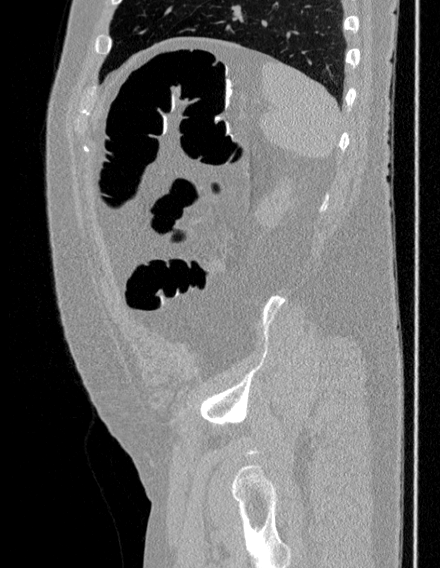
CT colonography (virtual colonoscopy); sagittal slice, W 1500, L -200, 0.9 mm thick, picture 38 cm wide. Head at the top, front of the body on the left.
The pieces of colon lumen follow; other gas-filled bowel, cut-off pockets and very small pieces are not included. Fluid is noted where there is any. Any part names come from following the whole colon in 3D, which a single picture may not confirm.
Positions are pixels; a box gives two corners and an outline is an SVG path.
Patient supine (lying on the back): fluid settles along the back wall.
The plane lies 11 cm left of the midline. 3 separate pieces of colon lumen.
1. Colonic loop: outline M179 50L206 51L213 67L222 63L231 94L213 122L228 125L224 136L236 147L220 164L188 155L180 125L189 117L186 108L201 98H181L182 86L172 84L169 111L155 110L160 134L146 135L158 143L154 159L135 192L113 206L99 182L104 163L111 162L107 155H114L105 146L111 140L106 128L112 102L132 72L159 54Z; 4.0 cm wide; under 5% fluid, tagged bright, near 610 HU, up to 8 mm deep, fluid at x1=223 y1=75 x2=231 y2=107 and x1=225 y1=124 x2=229 y2=132.
2. Colonic loop: outline M156 260L164 262L167 268L170 267V260L183 261L189 269L194 262L205 274L203 287L199 288L198 285L193 286L189 283L186 290L181 291L177 287L172 296H166L163 289L159 288L154 296L162 298L163 303H159L157 307L142 309L130 306L126 297L128 279L138 266H148Z; 2.5 cm wide; almost all gas.
3. Colonic loop: outline M177 179H182L190 183L197 196L190 204L182 208L180 216L174 220L170 230L162 233L158 232L152 226L155 214L151 210L160 198L170 194L173 183Z; 2.2 cm wide.